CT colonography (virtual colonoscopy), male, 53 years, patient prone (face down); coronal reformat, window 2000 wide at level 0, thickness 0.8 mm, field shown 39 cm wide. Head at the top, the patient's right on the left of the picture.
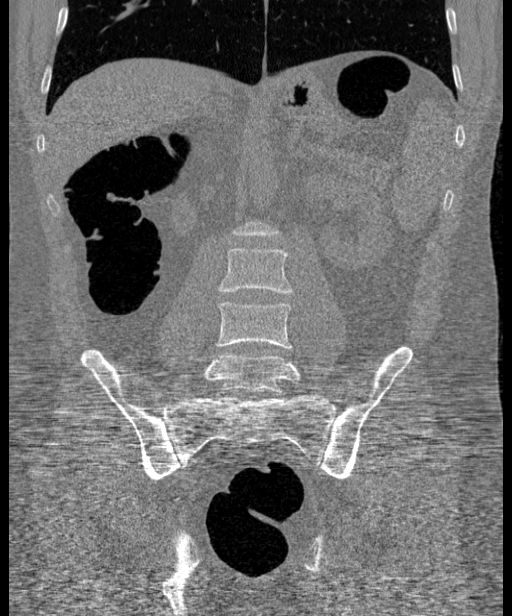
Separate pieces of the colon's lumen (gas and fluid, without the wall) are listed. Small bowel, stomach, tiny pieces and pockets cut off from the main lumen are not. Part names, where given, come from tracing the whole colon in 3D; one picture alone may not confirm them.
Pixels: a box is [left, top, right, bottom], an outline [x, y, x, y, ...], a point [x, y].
The open lumen of the colon shows in 3 places.
Colon, on the patient's right, at outline [175, 133, 183, 137, 188, 150, 169, 183, 151, 193, 145, 189, 138, 199, 111, 191, 105, 194, 112, 203, 128, 202, 138, 208, 140, 215, 132, 223, 134, 226, 144, 218, 154, 225, 160, 254, 158, 268, 152, 271, 158, 279, 136, 309, 124, 314, 102, 311, 89, 290, 93, 263, 87, 261, 86, 242, 104, 237, 98, 227, 85, 237, 65, 195, 74, 191, 65, 186, 93, 156, 121, 144, 128, 146, 131, 141, 137, 149, 136, 139, 141, 137, 158, 139, 170, 156, 179, 157, 170, 143, 170, 135]: 4.8 cm wide, no fluid. Colon, across the midline, at [206, 463, 303, 576]: 4.1 cm wide, gas, with bright residue at its wall. Colon, on the patient's left, at [338, 56, 409, 117]: 3.5 cm wide, filled with gas.